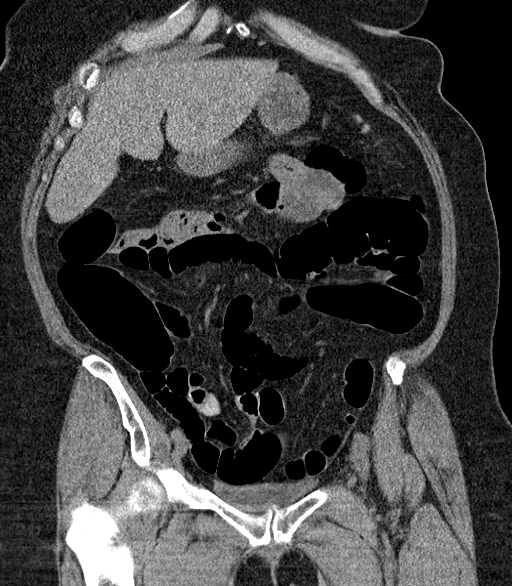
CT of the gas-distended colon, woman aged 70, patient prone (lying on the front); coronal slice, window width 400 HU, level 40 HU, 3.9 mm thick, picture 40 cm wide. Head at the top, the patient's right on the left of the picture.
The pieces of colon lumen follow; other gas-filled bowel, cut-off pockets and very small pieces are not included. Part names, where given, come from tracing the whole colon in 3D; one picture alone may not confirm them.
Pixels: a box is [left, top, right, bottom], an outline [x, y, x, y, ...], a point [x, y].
8 separate pieces of colon lumen.
1. Colonic loop, on the patient's right: outline [68, 265, 115, 271, 151, 304, 172, 346, 164, 368, 139, 368, 94, 333, 59, 284, 60, 271]; 4.7 cm wide; no fluid.
2. Colonic loop, on the patient's right: [60, 213, 113, 261]; 3.1 cm wide; gas-filled, no fluid.
3. Colonic loop, near the midline: [260, 389, 282, 422]; 1.7 cm wide; no fluid.
4. Colonic loop, on the patient's left: outline [357, 199, 407, 203, 425, 223, 421, 250, 392, 252, 388, 248, 390, 237, 384, 247, 374, 247, 366, 230, 363, 234, 369, 246, 351, 259, 339, 260, 331, 253, 317, 270, 311, 267, 301, 275, 282, 272, 281, 249, 288, 240, 321, 223, 329, 228, 329, 217]; 3.0 cm wide; filled with gas.
5. Colonic loop, on the patient's left: [289, 461, 302, 475]; 0.9 cm wide; gas only.
6. Colonic loop, on the patient's left: [307, 452, 323, 473]; 1.2 cm wide; gas-filled, no fluid.
7. Colonic loop, on the patient's left: outline [363, 285, 385, 287, 413, 299, 420, 308, 419, 318, 406, 329, 395, 332, 354, 320, 347, 314, 334, 314, 314, 306, 309, 300, 310, 293, 317, 289]; 3.1 cm wide; no fluid.
8. Colonic loop, on the patient's left: [345, 361, 371, 405]; 1.9 cm wide; gas only.